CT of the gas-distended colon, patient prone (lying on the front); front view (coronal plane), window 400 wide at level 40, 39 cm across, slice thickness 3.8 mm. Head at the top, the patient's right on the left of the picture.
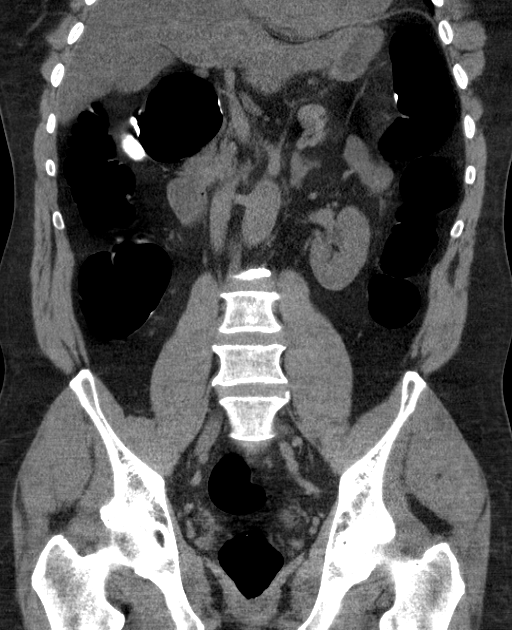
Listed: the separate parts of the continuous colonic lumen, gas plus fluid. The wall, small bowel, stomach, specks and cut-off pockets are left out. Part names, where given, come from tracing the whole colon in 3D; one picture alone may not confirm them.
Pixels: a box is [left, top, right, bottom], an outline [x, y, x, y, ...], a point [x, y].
Colon lumen: 11 pieces.
1. Loop of colon, on the patient's right: outline [87, 113, 103, 123, 110, 152, 104, 162, 115, 163, 130, 176, 130, 187, 120, 198, 124, 209, 121, 216, 110, 217, 99, 227, 86, 222, 73, 192, 81, 185, 70, 184, 65, 169, 67, 159, 73, 157, 69, 154, 74, 148, 70, 141, 78, 136, 74, 129, 78, 125, 88, 126, 81, 120]; 3.3 cm wide; filled with gas.
2. Loop of colon, on the patient's right: [80, 246, 169, 337]; 4.8 cm wide; gas only.
3. Loop of colon, on the patient's right: [128, 140, 142, 158]; 0.8 cm wide; fluid-filled, almost no gas, contrast-tagged, about 1130 HU.
4. Loop of colon, on the patient's right: [139, 75, 220, 160]; 4.8 cm wide; gas, with bright residue at its wall.
5. Loop of colon, near the midline: [210, 459, 260, 512]; 3.0 cm wide; gas only.
6. Rectum, near the midline: outline [239, 538, 243, 543, 244, 539, 262, 542, 257, 549, 270, 549, 280, 559, 270, 579, 265, 580, 269, 575, 265, 573, 258, 582, 255, 576, 259, 575, 256, 574, 259, 570, 243, 578, 246, 585, 250, 579, 254, 580, 250, 583, 252, 587, 245, 589, 247, 594, 253, 593, 248, 595, 240, 588, 243, 581, 238, 585, 238, 580, 222, 563, 224, 548]; 2.5 cm wide; no fluid.
7. Loop of colon, on the patient's left: [371, 283, 417, 326]; 2.6 cm wide; gas only.
8. Loop of colon, on the patient's left: [372, 276, 389, 290]; 0.8 cm wide; gas only.
9. Loop of colon, on the patient's left: outline [404, 209, 421, 212, 430, 219, 435, 242, 423, 262, 415, 270, 402, 275, 387, 271, 383, 261, 390, 238, 392, 236, 398, 238, 402, 234, 394, 228, 398, 225, 406, 227, 415, 225, 400, 218]; 2.8 cm wide; filled with gas.
10. Loop of colon, on the patient's left: [385, 32, 453, 155]; 3.8 cm wide; gas-filled, no fluid.
11. Loop of colon, on the patient's left: [402, 158, 453, 209]; 3.5 cm wide; gas-filled, no fluid.